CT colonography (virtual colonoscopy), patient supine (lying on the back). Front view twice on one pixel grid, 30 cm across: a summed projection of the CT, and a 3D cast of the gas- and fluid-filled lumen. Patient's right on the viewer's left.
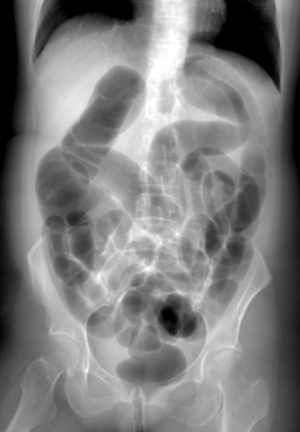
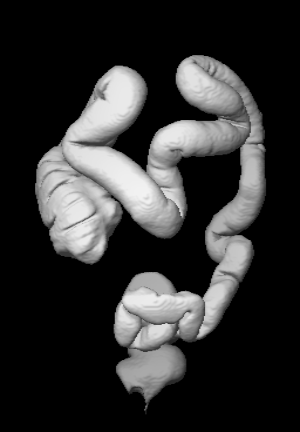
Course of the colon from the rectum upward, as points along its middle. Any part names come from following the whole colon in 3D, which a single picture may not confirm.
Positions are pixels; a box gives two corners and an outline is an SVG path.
Rectum: (x=146, y=410) -> (x=152, y=372) -> (x=152, y=344) -> (x=163, y=328).
Rectosigmoid region: (x=163, y=328) -> (x=138, y=306) -> (x=149, y=285).
Sigmoid colon: (x=149, y=285) -> (x=167, y=315) -> (x=189, y=323) -> (x=180, y=304) -> (x=166, y=328) -> (x=137, y=340) -> (x=128, y=320) -> (x=142, y=300) -> (x=179, y=304) -> (x=190, y=324) -> (x=206, y=320) -> (x=223, y=291) -> (x=235, y=268).
Sigmoid-descending junction: (x=235, y=268) -> (x=234, y=248) -> (x=218, y=239) -> (x=230, y=222).
Descending colon: (x=230, y=222) -> (x=250, y=201) -> (x=253, y=166) -> (x=257, y=141) -> (x=245, y=108) -> (x=233, y=85).
Left colic (splenic) flexure: (x=233, y=85) -> (x=203, y=66) -> (x=188, y=79).
Transverse colon: (x=188, y=79) -> (x=219, y=99) -> (x=236, y=120) -> (x=219, y=138) -> (x=188, y=134) -> (x=163, y=152) -> (x=169, y=186) -> (x=170, y=222) -> (x=152, y=207) -> (x=126, y=180) -> (x=93, y=163) -> (x=75, y=138) -> (x=108, y=121) -> (x=129, y=102).
Right colic (hepatic) flexure: (x=129, y=102) -> (x=118, y=83) -> (x=109, y=101).
Ascending colon: (x=109, y=101) -> (x=95, y=132) -> (x=83, y=155) -> (x=58, y=167) -> (x=53, y=173).
Upper cecum or lowest ascending colon: (x=53, y=173) -> (x=65, y=201).
Cecum: (x=65, y=201) -> (x=84, y=224).
Length along the centre, lowest rectum to cecum: 183 cm. Gas 1,370 mL, fluid 160 mL. The largest share of the fluid, 50 mL, is in the ascending colon. Widest in the cecum, 4.5 cm. Above the top of the iliac crests, the splenic flexure rises 16 cm and the hepatic flexure 14 cm.